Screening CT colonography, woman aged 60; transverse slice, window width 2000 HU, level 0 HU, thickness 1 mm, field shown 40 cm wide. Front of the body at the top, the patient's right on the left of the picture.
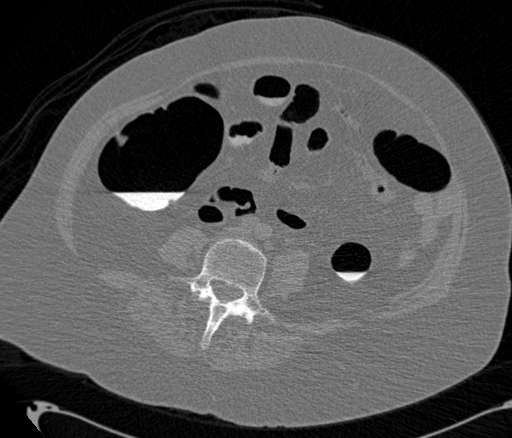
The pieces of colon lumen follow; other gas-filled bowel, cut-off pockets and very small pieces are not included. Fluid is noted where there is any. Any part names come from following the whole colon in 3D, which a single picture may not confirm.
In pixels: boxes by their left, top, right and bottom edges, outlines as x,y pairs in turn, points as (x, y).
Position: supine, as the fluid layers on the back side.
Level: about 1 cm above the iliac crests. The open lumen of the colon shows in 4 places.
1. Ascending colon near the cecum, on the patient's right: (l=98, t=97, r=223, b=210); 6.1 cm wide; 10% of it is fluid, contrast-tagged, about 970 HU, up to 16 mm deep, fluid at (l=114, t=190, r=183, b=210).
2. Cecum, near the midline: (l=195, t=85, r=216, b=96); 0.7 cm wide.
3. Descending colon, on the patient's left: (l=332, t=243, r=370, b=281); 2.7 cm wide; about 20% fluid, tagged (840 HU), up to 9 mm deep, fluid at (l=337, t=270, r=364, b=281).
4. Transverse colon, on the patient's left: outline (389,130,395,133,395,139,407,135,417,143,438,152,448,165,448,181,440,189,425,191,400,181,390,173,380,162,374,149,374,140,378,134); 3.4 cm wide.